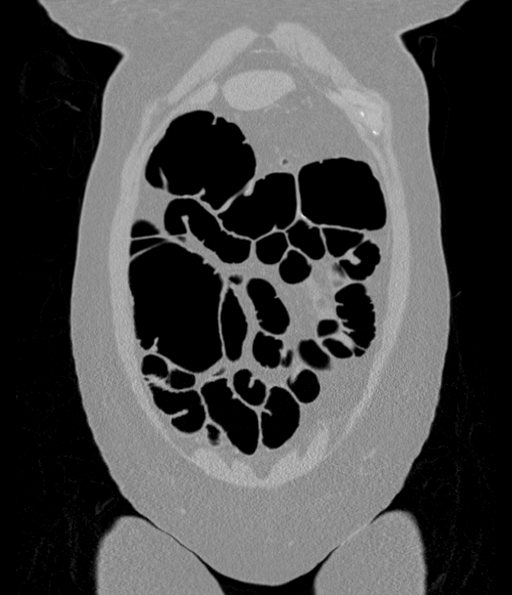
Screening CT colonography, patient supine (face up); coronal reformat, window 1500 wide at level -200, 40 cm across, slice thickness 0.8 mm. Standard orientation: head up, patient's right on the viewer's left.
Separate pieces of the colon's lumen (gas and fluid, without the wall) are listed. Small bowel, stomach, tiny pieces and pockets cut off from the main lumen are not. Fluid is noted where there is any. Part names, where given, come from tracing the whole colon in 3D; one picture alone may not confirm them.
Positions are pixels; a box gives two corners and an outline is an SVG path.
Colon lumen: 7 pieces.
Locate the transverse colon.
Transverse colon running into the hepatic flexure, on the patient's right, x1=146 y1=111 x2=255 y2=208, 5.3 cm wide; near the midline, outline M273 173H286L293 177L295 210L292 220L282 228L274 223L269 230L254 239L226 228L218 215L225 212L239 196H250L256 182Z, 3.5 cm wide; on the patient's left, x1=299 y1=158 x2=385 y2=229, 5.1 cm wide.
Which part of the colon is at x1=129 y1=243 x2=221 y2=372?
Cecum, 6.6 cm wide.
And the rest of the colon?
Cecum near the ascending colon, on the patient's right, outline M153 238L163 240L161 242L145 247L131 254L130 250L133 241Z, 0.8 cm wide.
Cecum near the ascending colon, on the patient's right, x1=132 y1=221 x2=157 y2=237, 1.1 cm wide.
Sigmoid-descending junction, on the patient's left, x1=300 y1=340 x2=327 y2=367, 1.4 cm wide.